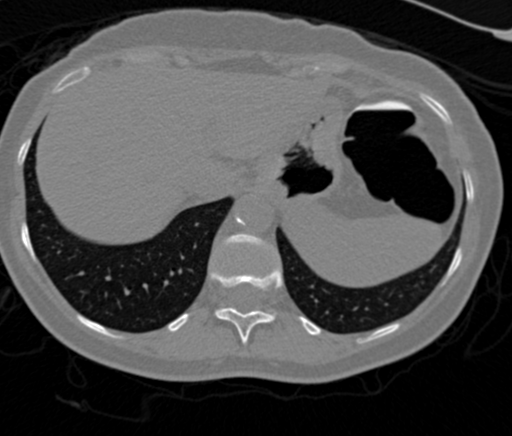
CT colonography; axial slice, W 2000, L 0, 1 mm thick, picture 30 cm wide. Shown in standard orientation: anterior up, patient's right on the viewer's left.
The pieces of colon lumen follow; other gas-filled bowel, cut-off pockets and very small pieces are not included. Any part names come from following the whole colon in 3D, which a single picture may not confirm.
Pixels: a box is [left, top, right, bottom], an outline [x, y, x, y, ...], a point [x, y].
Position: prone (lying on the front), as the fluid layers on the anterior side.
The slice lies about 16 cm above the iliac crests. The open lumen of the colon shows in one place.
1. Splenic flexure running into the transverse colon, on the patient's left: outline [385, 101, 410, 108, 414, 121, 401, 134, 424, 144, 435, 168, 452, 189, 452, 209, 441, 222, 407, 212, 393, 197, 384, 200, 373, 195, 344, 152, 343, 144, 356, 138, 345, 134, 354, 109]; 3.7 cm wide; 5% of it is fluid, tagged (700 HU), up to 7 mm deep, fluid at [354, 101, 410, 112].